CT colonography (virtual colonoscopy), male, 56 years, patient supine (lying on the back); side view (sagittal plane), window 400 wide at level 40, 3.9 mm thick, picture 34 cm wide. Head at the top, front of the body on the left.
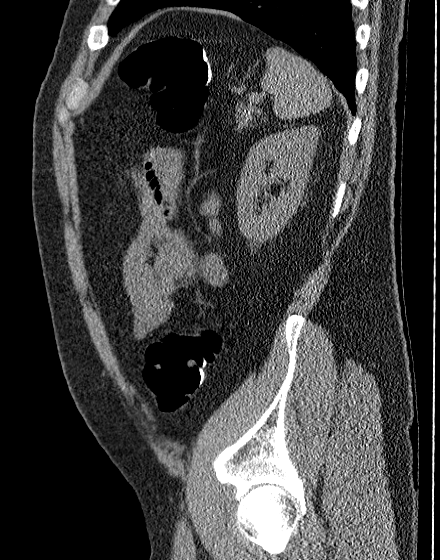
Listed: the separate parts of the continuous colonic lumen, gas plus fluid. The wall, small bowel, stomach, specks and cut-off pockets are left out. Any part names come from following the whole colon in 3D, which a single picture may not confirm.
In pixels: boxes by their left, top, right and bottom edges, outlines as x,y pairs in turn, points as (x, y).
The plane lies 10 cm left of the midline. The open lumen of the colon shows in 2 places.
1. Descending colon running into the left colic (splenic) flexure: outline (167,39,198,44,205,52,211,72,210,80,202,86,206,94,199,112,182,129,170,129,161,122,161,113,176,111,178,107,157,109,153,105,153,96,169,87,166,82,151,89,153,69,144,82,136,85,121,76,122,64,130,55,140,47); 3.6 cm wide; under 5% fluid, contrast-tagged, about 560 HU, up to 5 mm deep, fluid at (l=206, t=69, r=211, b=82).
2. Junction of the sigmoid and descending colon: outline (205,336,214,336,218,340,216,349,209,349,212,357,208,359,199,352,201,363,192,356,184,359,188,371,197,370,197,385,190,392,188,390,183,393,183,401,170,409,162,409,161,406,164,405,160,401,168,399,155,391,145,370,148,365,159,372,164,364,159,360,149,361,146,356,148,348,156,343,164,345,165,340,171,337,200,339); 2.5 cm wide; gas, with bright residue at its wall.